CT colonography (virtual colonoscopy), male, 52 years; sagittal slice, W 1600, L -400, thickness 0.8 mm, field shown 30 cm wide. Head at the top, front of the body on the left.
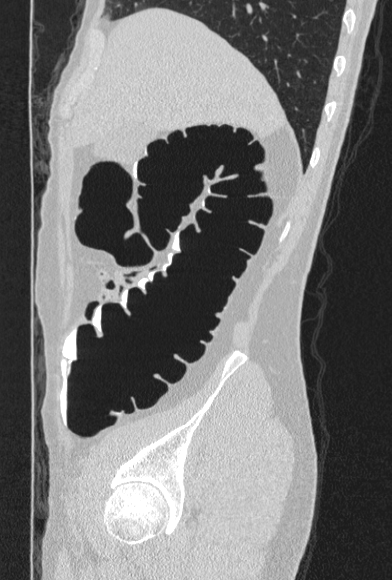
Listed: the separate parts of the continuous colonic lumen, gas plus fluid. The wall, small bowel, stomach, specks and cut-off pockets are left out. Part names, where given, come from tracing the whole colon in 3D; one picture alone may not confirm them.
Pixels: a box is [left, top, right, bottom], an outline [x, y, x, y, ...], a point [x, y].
The fluid lies against the front wall of the bowel, so the patient is prone.
The plane lies 9 cm right of the midline. 2 separate pieces of colon lumen.
Stretch from the right colic (hepatic) flexure to the cecum-ascending junction at outline [203, 125, 227, 125, 234, 133, 245, 129, 252, 136, 247, 144, 257, 141, 263, 149, 252, 168, 265, 190, 246, 195, 271, 201, 266, 224, 247, 220, 262, 229, 260, 243, 254, 253, 238, 248, 249, 257, 239, 276, 230, 277, 234, 286, 214, 313, 219, 321, 208, 330, 211, 338, 198, 341, 202, 354, 192, 361, 172, 354, 185, 367, 182, 376, 171, 383, 153, 373, 167, 389, 153, 405, 138, 408, 131, 395, 132, 412, 110, 409, 112, 425, 80, 435, 64, 425, 61, 413, 66, 338, 83, 325, 102, 337, 93, 323, 99, 306, 118, 304, 130, 316, 121, 303, 124, 291, 137, 288, 145, 295, 138, 284, 142, 278, 151, 272, 166, 277, 168, 254, 181, 252, 173, 248, 176, 233, 192, 224, 199, 233, 197, 212, 212, 212, 205, 205, 208, 196, 228, 197, 211, 186, 239, 177, 237, 172, 220, 177, 223, 164, 211, 179, 203, 173, 189, 211, 173, 231, 164, 229, 166, 245, 151, 244, 138, 212, 143, 198, 138, 188, 147, 184, 138, 178, 139, 161, 149, 155, 150, 143, 168, 144, 177, 130, 186, 138, 187, 128]: 5.6 cm wide, about 5% fluid, tagged bright, near 1090 HU, fluid at [173, 233, 181, 251], [162, 253, 174, 269], [138, 272, 156, 288], [121, 290, 128, 306], [93, 306, 102, 330] and [60, 329, 77, 426]. Transverse colon at outline [101, 162, 115, 163, 129, 175, 131, 193, 125, 207, 132, 216, 132, 227, 122, 238, 127, 240, 135, 233, 140, 234, 152, 251, 145, 264, 121, 265, 112, 253, 83, 244, 77, 235, 75, 225, 83, 211, 79, 205, 83, 181, 91, 168]: 3.6 cm wide, gas only.